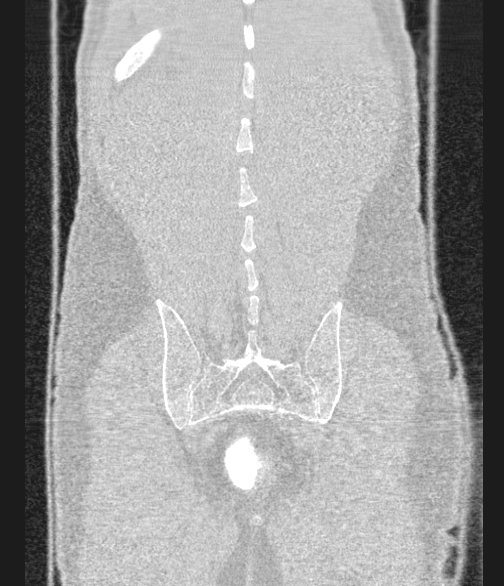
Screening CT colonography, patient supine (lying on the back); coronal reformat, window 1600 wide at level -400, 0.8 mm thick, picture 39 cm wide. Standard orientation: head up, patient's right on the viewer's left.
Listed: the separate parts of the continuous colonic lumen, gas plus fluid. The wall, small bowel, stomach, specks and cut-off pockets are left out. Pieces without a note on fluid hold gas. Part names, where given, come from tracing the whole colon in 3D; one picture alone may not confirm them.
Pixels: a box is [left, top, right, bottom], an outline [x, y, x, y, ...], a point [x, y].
One piece of colon lumen.
1. Colon, near the midline: [225, 436, 263, 488]; 2.6 cm wide; fluid-filled, almost no gas, tagged (1020 HU).